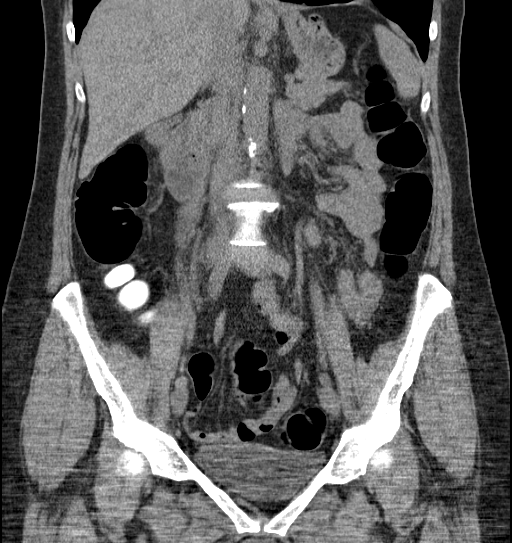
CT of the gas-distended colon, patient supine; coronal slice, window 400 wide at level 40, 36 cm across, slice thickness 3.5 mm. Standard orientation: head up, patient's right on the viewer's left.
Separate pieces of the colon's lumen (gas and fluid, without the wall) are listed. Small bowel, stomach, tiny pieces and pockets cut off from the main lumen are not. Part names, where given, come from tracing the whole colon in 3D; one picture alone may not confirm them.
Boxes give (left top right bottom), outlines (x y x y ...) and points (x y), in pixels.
10 separate pieces of colon lumen.
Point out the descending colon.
On the patient's left, (367 82 391 104), 1.3 cm wide, gas only; on the patient's left, (370 104 403 130), 1.6 cm wide, gas-filled, no fluid; on the patient's left, (378 123 424 165), 2.3 cm wide, gas only; on the patient's left, (382 174 430 252), 2.9 cm wide, filled with gas.
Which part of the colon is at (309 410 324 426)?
Sigmoid colon, 0.7 cm wide, gas only.
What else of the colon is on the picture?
Hepatic flexure running into the ascending colon, on the patient's right, (76 148 145 262), 2.9 cm wide, gas only.
Ascending colon, on the patient's right, (106 265 132 286), 1.2 cm wide, filled with fluid, contrast-tagged, about 780 HU.
Upper cecum or lowest ascending colon, on the patient's right, (120 282 146 307), 1.6 cm wide, filled with fluid, tagged bright, near 740 HU.
Sigmoid colon, near the midline, (237 345 269 392), 1.5 cm wide, gas only.
Sigmoid colon, on the patient's left, (289 416 318 448), 1.5 cm wide, no fluid.